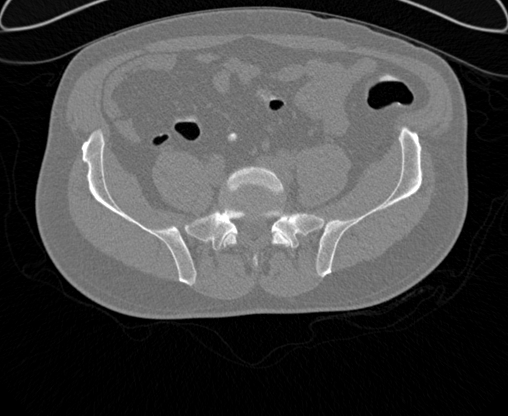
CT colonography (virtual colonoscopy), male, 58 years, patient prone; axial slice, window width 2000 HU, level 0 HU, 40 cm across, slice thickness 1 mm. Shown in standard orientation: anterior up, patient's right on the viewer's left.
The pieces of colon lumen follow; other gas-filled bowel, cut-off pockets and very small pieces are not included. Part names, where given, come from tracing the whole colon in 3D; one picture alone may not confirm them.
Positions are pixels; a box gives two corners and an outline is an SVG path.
Level: about 4 cm below the iliac crests. The open lumen of the colon shows in one place.
Sigmoid colon near the descending colon, on the patient's left, at x1=368 y1=82 x2=412 y2=108: 1.7 cm wide, gas-filled; some tagged residue lies along the wall.